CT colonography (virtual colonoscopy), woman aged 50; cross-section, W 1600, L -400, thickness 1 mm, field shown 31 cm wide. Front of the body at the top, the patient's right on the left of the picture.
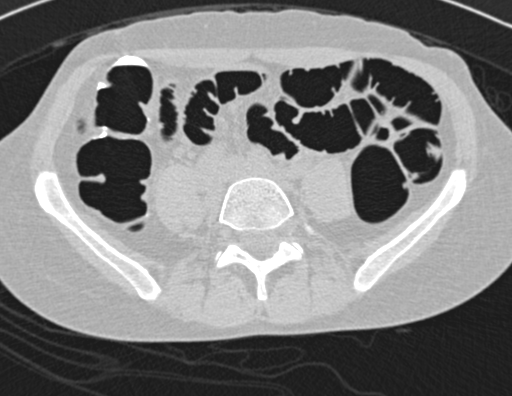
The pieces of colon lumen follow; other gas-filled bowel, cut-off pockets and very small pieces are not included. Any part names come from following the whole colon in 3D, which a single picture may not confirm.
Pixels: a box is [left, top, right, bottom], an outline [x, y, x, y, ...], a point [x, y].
Position: prone (lying on the front), as the fluid layers on the anterior side.
Height: about 1 cm below the top of the iliac crests. 3 separate pieces of colon lumen.
1. Cecum near the ascending colon, on the patient's right: [77, 137, 150, 221]; 2.7 cm wide; gas-filled; some tagged residue lies along the wall.
2. Cecum, on the patient's right: [96, 56, 151, 133]; 2.4 cm wide; 10% of it is fluid, tagged bright, near 1310 HU, up to 7 mm deep, fluid at [114, 56, 146, 67] and [97, 83, 107, 90].
3. Junction of the sigmoid and descending colon, on the patient's left: [352, 146, 407, 221]; 3.0 cm wide; filled with gas.
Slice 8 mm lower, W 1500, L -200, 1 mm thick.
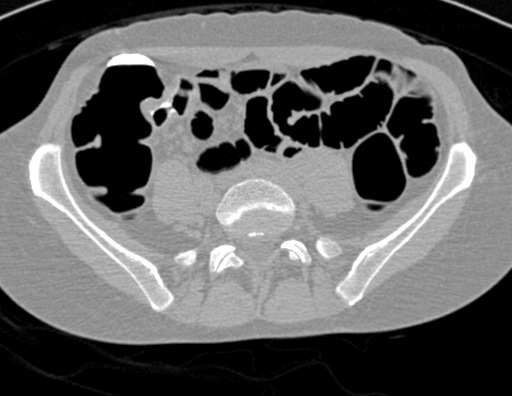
The open lumen of the colon shows in 2 places.
1. Cecum near the ascending colon, on the patient's right: outline [120, 54, 140, 54, 149, 59, 163, 87, 158, 97, 149, 95, 138, 103, 150, 131, 136, 141, 149, 149, 151, 159, 147, 180, 129, 193, 143, 201, 115, 211, 98, 198, 106, 195, 108, 188, 87, 184, 76, 162, 78, 152, 100, 148, 102, 136, 96, 133, 92, 140, 77, 146, 72, 124, 100, 91, 108, 63]; 3.2 cm wide; fluid fills about 5%, contrast-tagged, about 1730 HU, up to 8 mm deep, fluid at [108, 54, 153, 67].
2. Junction of the sigmoid and descending colon, on the patient's left: [353, 133, 404, 200]; 2.9 cm wide; no fluid.
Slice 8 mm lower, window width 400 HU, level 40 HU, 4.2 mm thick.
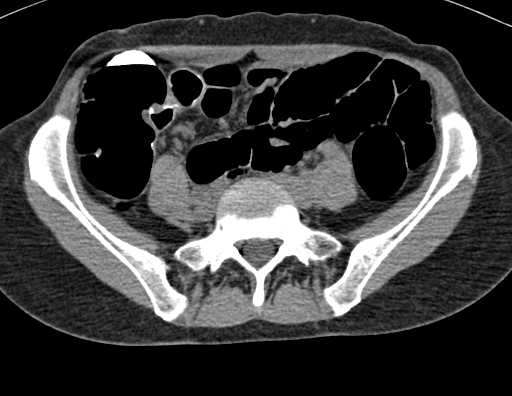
2 separate pieces of colon lumen.
1. Cecum near the ascending colon, on the patient's right: [77, 51, 164, 196]; 3.4 cm wide; about 5% fluid, contrast-tagged, about 1940 HU, up to 10 mm deep, fluid at [107, 51, 154, 67].
2. Junction of the sigmoid and descending colon, on the patient's left: [354, 129, 404, 193]; 2.9 cm wide; filled with gas.